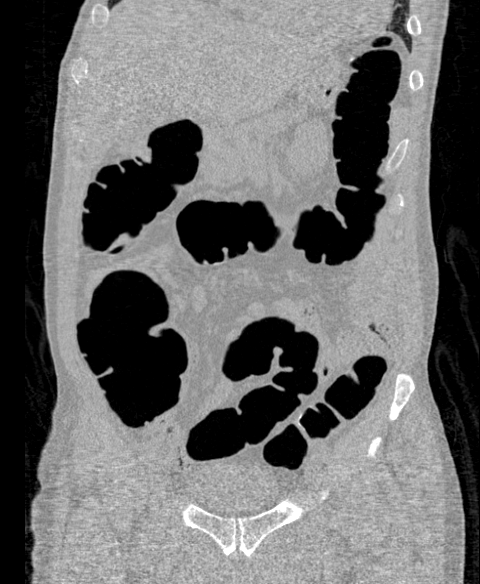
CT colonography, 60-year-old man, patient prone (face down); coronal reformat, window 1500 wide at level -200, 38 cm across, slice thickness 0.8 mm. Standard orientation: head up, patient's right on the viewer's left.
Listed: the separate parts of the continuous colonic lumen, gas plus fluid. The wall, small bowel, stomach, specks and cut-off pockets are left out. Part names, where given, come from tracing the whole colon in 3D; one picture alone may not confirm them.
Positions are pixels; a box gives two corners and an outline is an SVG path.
The open lumen of the colon shows in 9 places.
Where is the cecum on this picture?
On the patient's right, x1=77 y1=270 x2=186 y2=426, 5.2 cm wide, gas only.
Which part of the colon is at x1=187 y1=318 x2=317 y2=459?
Sigmoid colon, 3.5 cm wide, no fluid.
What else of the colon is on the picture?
Transverse colon running into the right colic (hepatic) flexure, on the patient's right, outline M184 120L196 125L201 135L200 149L193 154L197 165L192 178L170 185L174 197L149 221L142 222L136 235L122 232L103 250L86 243L83 214L90 212L84 205L89 185L96 183L103 190L107 188L106 183L97 180L98 173L112 165L124 173L123 161L132 160L138 166L150 164L153 158L148 142L152 132Z, 4.2 cm wide, no fluid.
Transverse colon, near the midline, x1=177 y1=201 x2=278 y2=262, 4.1 cm wide, gas-filled, no fluid.
Sigmoid colon, on the patient's left, x1=264 y1=424 x2=306 y2=468, 2.6 cm wide, gas-filled, no fluid.
Transverse colon near the left colic (splenic) flexure, on the patient's left, outline M378 50L395 52L400 65L395 93L386 103V154L375 171L380 180L373 191L383 196L384 202L373 214L369 239L353 257L330 264L323 252L319 261H310L303 248L294 246L301 215L319 206L331 212L346 230L345 216L336 205L337 194L340 189L360 190L340 180L337 163L341 159L334 155L332 124L343 118L336 113L338 96L349 91L351 76L359 71L353 62Z, 4.1 cm wide, gas-filled, no fluid.
Sigmoid colon, on the patient's left, outline M317 404H322L328 408L338 421L337 424L329 428L324 436H311L300 421L308 409L319 413L320 410L316 406Z, 1.8 cm wide, filled with gas.
Sigmoid colon, on the patient's left, outline M364 357L381 358L386 368L379 382L373 387L372 397L357 413L346 418L326 401L325 395L333 383L343 375L359 384L354 365Z, 2.5 cm wide, gas-filled, no fluid.
Transverse colon near the left colic (splenic) flexure, on the patient's left, x1=373 y1=37 x2=390 y2=46, 0.6 cm wide, gas only.